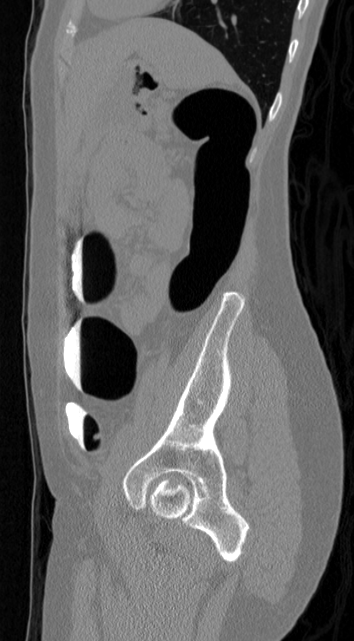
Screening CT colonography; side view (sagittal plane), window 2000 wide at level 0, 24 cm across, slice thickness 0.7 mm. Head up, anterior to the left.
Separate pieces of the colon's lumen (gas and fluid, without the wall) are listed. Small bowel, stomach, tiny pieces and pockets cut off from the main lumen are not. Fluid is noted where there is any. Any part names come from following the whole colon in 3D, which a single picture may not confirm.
Pixels: a box is [left, top, right, bottom], an outline [x, y, x, y, ...], a point [x, y].
Patient prone (face down): fluid settles along the front wall.
The plane lies 8 cm left of the midline. 4 separate pieces of colon lumen.
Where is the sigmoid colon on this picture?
[67, 413, 98, 450], 1.7 cm wide, about 60% fluid, tagged (1520 HU), up to 14 mm deep, fluid at [67, 413, 86, 449].
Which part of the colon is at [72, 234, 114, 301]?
Transverse colon, 2.8 cm wide, 25% of it is fluid, tagged (970 HU), up to 9 mm deep, fluid at [72, 241, 84, 296].
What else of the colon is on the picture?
Transverse colon, [63, 318, 136, 398], 4.7 cm wide, 20% of it is fluid, tagged bright, near 1350 HU, up to 14 mm deep, fluid at [63, 320, 82, 390].
Descending colon running into the splenic flexure, outline [209, 89, 237, 94, 254, 113, 255, 130, 244, 158, 249, 181, 247, 208, 236, 252, 225, 272, 199, 305, 183, 311, 173, 306, 170, 283, 178, 264, 190, 253, 196, 159, 210, 137, 186, 135, 175, 123, 174, 111, 191, 94], 3.6 cm wide.